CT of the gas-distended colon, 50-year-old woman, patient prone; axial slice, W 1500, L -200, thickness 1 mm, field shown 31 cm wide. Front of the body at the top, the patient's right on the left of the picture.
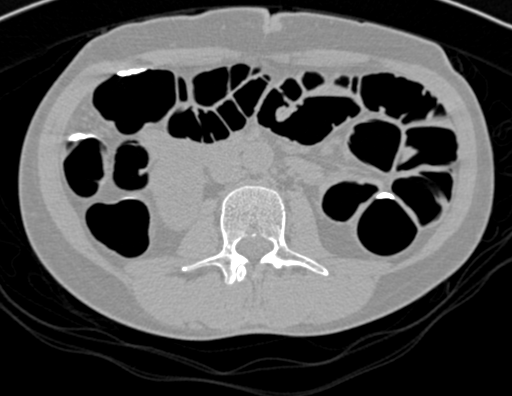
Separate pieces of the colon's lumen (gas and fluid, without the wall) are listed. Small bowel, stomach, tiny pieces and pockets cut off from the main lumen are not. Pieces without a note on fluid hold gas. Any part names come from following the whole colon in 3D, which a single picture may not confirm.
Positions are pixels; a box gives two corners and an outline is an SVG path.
Level: about 6 cm above the iliac crests. The open lumen of the colon shows in 4 places.
1. Transverse colon near the right colic (hepatic) flexure, on the patient's right: x1=64 y1=133 x2=102 y2=196; 2.2 cm wide; about 10% fluid, contrast-tagged, about 1170 HU, up to 5 mm deep, fluid at x1=68 y1=133 x2=93 y2=141.
2. Ascending colon, on the patient's right: x1=86 y1=200 x2=148 y2=256; 2.9 cm wide.
3. Transverse colon, on the patient's right: x1=93 y1=68 x2=174 y2=133; 3.4 cm wide; 5% of it is fluid, tagged bright, near 1650 HU, up to 6 mm deep, fluid at x1=117 y1=68 x2=144 y2=77.
4. Descending colon, on the patient's left: x1=358 y1=192 x2=416 y2=254; 3.1 cm wide; about 5% fluid, tagged (2030 HU), up to 5 mm deep, fluid at x1=376 y1=192 x2=394 y2=200.